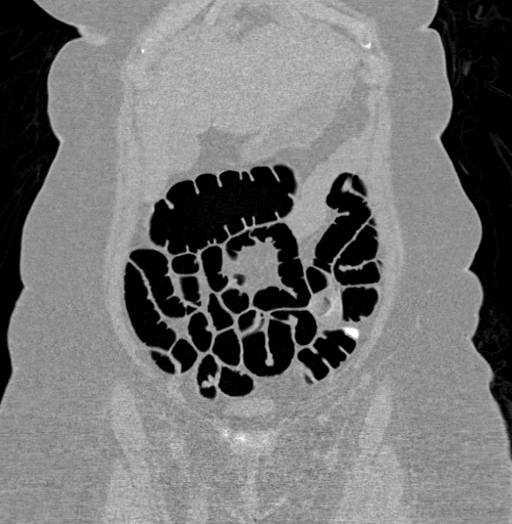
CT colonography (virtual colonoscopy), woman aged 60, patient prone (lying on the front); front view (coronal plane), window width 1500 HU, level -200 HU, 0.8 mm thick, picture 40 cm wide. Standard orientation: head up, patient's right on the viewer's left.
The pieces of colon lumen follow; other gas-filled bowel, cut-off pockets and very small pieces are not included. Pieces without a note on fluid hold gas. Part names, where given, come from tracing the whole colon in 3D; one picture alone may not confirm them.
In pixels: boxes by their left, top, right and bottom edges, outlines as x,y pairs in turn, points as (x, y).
The open lumen of the colon shows in 2 places.
1. Transverse colon, on the patient's right: outline (276,166,287,168,294,181,293,191,286,193,292,204,284,215,275,210,275,219,260,223,252,215,249,225,242,216,243,227,233,233,224,223,224,240,218,243,213,237,212,243,207,240,195,252,186,244,185,251,171,253,168,238,163,245,152,240,155,205,162,200,170,210,174,209,167,193,175,184,191,181,198,194,196,179,200,175,214,175,221,187,222,173,237,172,242,180,245,172,253,182,251,170,257,167,268,168,280,182); 3.9 cm wide.
2. Sigmoid colon near the descending colon, on the patient's left: outline (346,329,353,329,357,333,355,337,347,335,354,341,352,350,348,352,338,344,339,350,345,357,335,367,326,358,321,357,321,361,328,369,322,378,317,379,311,368,299,359,298,353,303,349,308,349,313,354,318,354,319,352,314,344,319,338,325,340,328,338,326,332,341,331,345,333); 1.5 cm wide; about 5% fluid, contrast-tagged, about 870 HU, fluid at (l=344, t=331, r=357, b=336).